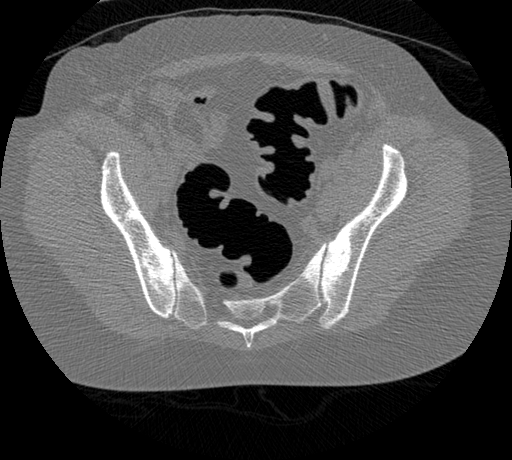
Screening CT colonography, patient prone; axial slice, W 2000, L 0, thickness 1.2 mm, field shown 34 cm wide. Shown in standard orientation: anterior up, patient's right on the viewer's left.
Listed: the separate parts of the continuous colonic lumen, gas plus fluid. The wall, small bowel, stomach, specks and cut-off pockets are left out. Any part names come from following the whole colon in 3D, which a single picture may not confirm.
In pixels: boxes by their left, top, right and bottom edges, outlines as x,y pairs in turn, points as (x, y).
Height: about 7 cm below the iliac crests. Colon lumen: 4 pieces.
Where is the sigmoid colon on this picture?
Near the midline, outline (202,164,214,165,228,177,225,190,212,187,207,192,211,199,222,197,217,206,220,210,231,200,241,199,254,206,256,217,265,215,269,222,285,230,291,243,290,257,286,265,266,280,257,281,244,269,252,263,249,253,228,258,222,253,222,243,205,247,197,237,189,236,189,229,179,216,177,191,188,172), 2.9 cm wide, gas only; sigmoid colon near the rectum, near the midline, (l=220, t=274, r=235, b=285), 0.7 cm wide, no fluid; near the midline, outline (314,82,326,121,318,123,310,116,292,114,292,120,307,136,294,132,289,138,297,149,308,149,304,160,312,162,313,170,307,177,309,187,303,191,305,196,299,200,288,196,284,202,270,190,264,190,259,182,259,177,266,181,266,175,276,167,261,156,272,155,277,149,271,144,261,146,256,139,251,139,255,136,247,126,252,119,266,123,276,119,272,112,255,106,271,89,296,91), 2.3 cm wide, gas only.
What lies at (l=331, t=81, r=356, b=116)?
Sigmoid-descending junction, 0.7 cm wide, filled with gas.